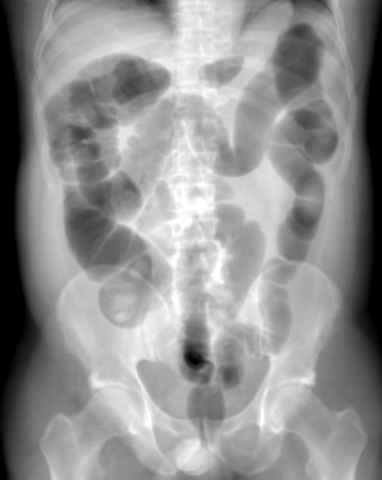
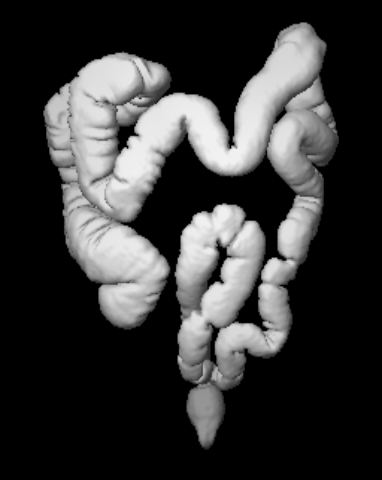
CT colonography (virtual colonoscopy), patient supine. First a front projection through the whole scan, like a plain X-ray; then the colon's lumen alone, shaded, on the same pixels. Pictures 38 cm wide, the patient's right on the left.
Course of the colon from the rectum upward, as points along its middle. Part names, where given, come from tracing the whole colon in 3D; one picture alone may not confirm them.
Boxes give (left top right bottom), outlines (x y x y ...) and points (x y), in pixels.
Rectum: (211 439) -> (213 406) -> (212 375) -> (206 362).
Upper rectum or lowest sigmoid colon: (206 362) -> (195 359) -> (197 342).
Sigmoid colon: (197 342) -> (194 316) -> (192 289) -> (199 257) -> (217 227) -> (247 242) -> (239 281) -> (214 311) -> (194 338) -> (190 369) -> (207 370) -> (230 378) -> (227 353) -> (251 336) -> (278 335).
Junction of the sigmoid and descending colon: (278 335) -> (271 302) -> (284 269) -> (295 254).
Descending colon: (295 254) -> (301 221) -> (313 198) -> (298 174) -> (284 145) -> (303 129) -> (319 148) -> (323 124) -> (303 97) -> (298 60).
Left colic (splenic) flexure: (298 60) -> (300 42) -> (284 74).
Transverse colon: (284 74) -> (261 105) -> (252 138) -> (231 162) -> (207 134) -> (180 111) -> (154 142) -> (139 175) -> (127 207) -> (102 188) -> (95 151) -> (87 113) -> (104 79) -> (139 74) -> (134 89) -> (122 98).
Hepatic flexure: (122 98) -> (83 103) -> (65 122).
Ascending colon: (65 122) -> (81 156) -> (92 193) -> (86 225) -> (91 239).
Upper cecum or lowest ascending colon: (91 239) -> (120 256).
Cecum: (120 256) -> (139 284) -> (135 293).
The colon measures 218 cm along its middle. It holds 2,160 mL of gas and 100 mL of fluid. The lumen is widest in the upper cecum or lowest ascending colon (4.6 cm). Above the iliac crests, the splenic flexure rises 22 cm and the hepatic flexure 16 cm. The sigmoid colon loops up to 4 cm above the iliac crests.